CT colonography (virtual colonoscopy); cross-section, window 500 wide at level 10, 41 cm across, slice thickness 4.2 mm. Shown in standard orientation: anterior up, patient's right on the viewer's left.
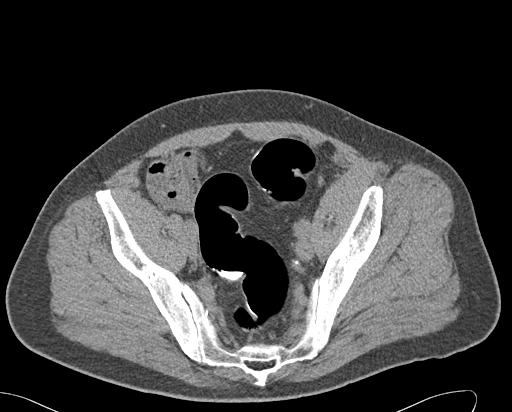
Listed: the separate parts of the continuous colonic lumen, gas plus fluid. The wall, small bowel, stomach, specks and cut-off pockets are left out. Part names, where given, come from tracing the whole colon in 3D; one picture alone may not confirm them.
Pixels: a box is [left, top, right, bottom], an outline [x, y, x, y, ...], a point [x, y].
Patient supine (lying on the back): fluid settles along the posterior wall.
Level: about 10 cm below the top of the iliac crests. Colon lumen: 3 pieces.
Colon, near the midline, at outline [222, 174, 233, 175, 242, 182, 246, 202, 240, 208, 219, 202, 214, 206, 235, 222, 235, 236, 242, 240, 253, 238, 270, 247, 284, 271, 280, 302, 263, 317, 250, 306, 244, 288, 248, 274, 243, 270, 234, 279, 223, 276, 214, 269, 215, 264, 207, 263, 202, 252, 197, 199, 203, 186]: 3.2 cm wide, fluid fills about 5%, tagged (740 HU), up to 11 mm deep, fluid at [214, 266, 242, 279]. Colon, near the midline, at [238, 311, 251, 324]: 0.7 cm wide, gas only. Colon, on the patient's left, at [252, 140, 312, 199]: 2.9 cm wide, gas only.